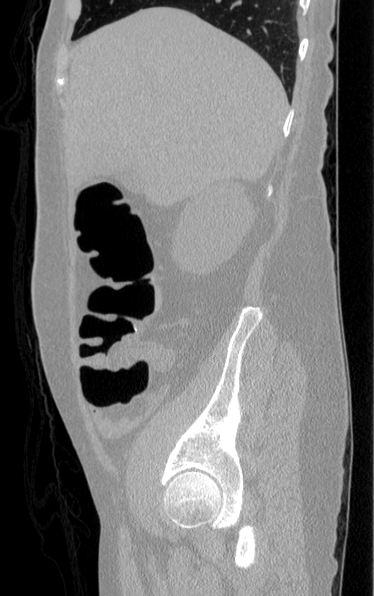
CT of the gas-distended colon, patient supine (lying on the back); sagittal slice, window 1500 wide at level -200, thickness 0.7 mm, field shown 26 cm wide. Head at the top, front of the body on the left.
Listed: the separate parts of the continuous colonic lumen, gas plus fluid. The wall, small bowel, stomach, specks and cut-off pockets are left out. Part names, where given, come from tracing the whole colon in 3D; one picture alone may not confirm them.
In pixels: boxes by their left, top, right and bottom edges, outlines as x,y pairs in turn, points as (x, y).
The plane lies 8 cm right of the midline. Colon lumen: 2 pieces.
Stretch from the ascending colon to the cecum at outline (101,183,120,192,121,197,111,204,125,204,128,213,137,216,150,250,151,270,138,279,155,284,160,305,140,319,88,307,95,290,119,290,135,282,115,281,110,275,102,277,90,262,99,251,87,252,78,244,82,234,75,228,78,197,83,190): 3.5 cm wide, a little fluid, up to 6 mm deep, fluid at (l=153, t=295, r=160, b=311). Cecum at outline (86,315,106,322,114,322,118,317,122,317,124,320,130,322,133,331,123,333,119,339,112,342,103,352,99,350,93,354,82,356,80,355,80,346,98,347,101,346,104,341,101,336,80,336,80,326): 1.4 cm wide, no fluid.